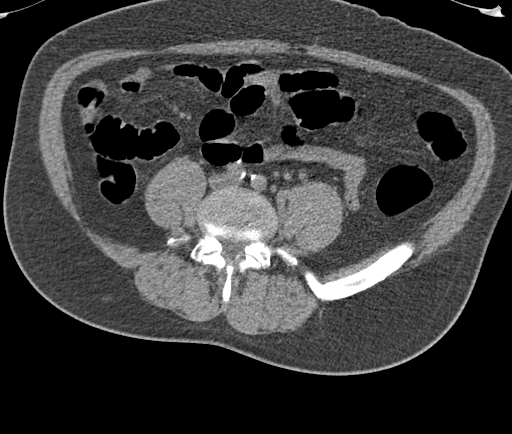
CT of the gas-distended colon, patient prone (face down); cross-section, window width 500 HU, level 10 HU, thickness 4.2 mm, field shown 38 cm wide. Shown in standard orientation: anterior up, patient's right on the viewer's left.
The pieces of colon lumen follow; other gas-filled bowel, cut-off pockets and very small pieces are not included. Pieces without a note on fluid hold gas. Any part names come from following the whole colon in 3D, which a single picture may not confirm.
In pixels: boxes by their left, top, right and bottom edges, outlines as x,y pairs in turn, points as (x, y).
Level: about 1 cm below the iliac crests. Colon lumen: 3 pieces.
1. Sigmoid colon, on the patient's left: (l=292, t=92, r=353, b=128); 2.5 cm wide.
2. Sigmoid-descending junction, on the patient's left: (l=377, t=168, r=430, b=212); 2.7 cm wide.
3. Sigmoid colon, on the patient's left: outline (427,115,440,115,447,118,451,125,448,132,460,136,464,147,454,157,442,158,435,152,433,147,437,137,427,138,424,136,420,123,422,118); 1.8 cm wide.